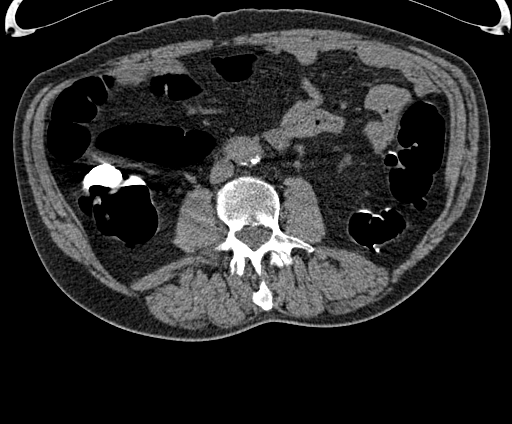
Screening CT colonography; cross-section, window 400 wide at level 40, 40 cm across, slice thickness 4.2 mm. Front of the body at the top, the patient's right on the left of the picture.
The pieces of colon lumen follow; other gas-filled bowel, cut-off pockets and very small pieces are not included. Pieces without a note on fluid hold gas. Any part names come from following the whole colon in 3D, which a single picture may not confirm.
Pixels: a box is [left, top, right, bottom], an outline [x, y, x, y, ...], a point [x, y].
Patient prone (face down): fluid settles along the anterior wall.
Height: about 3 cm above the iliac crests. The open lumen of the colon shows in 4 places.
Cecum near the ascending colon, on the patient's right, at [89, 163, 111, 192]: 1.8 cm wide, about 90% fluid, tagged (2500 HU), up to 20 mm deep, fluid at [89, 163, 111, 187]. Cecum-ascending junction, on the patient's right, at outline [130, 177, 141, 180, 156, 216, 152, 234, 136, 242, 102, 230, 103, 227, 113, 224, 112, 216, 105, 207, 95, 213, 96, 208, 102, 206, 103, 199, 117, 195, 123, 190, 121, 180]: 3.4 cm wide, fluid fills about 10%, tagged bright, near 540 HU, up to 9 mm deep, fluid at [121, 177, 143, 188]. Descending colon, on the patient's left, at outline [388, 212, 393, 212, 398, 217, 400, 220, 400, 229, 398, 229, 395, 234, 392, 234, 382, 241, 374, 241, 369, 246, 358, 241, 350, 230, 351, 222, 358, 214, 367, 214, 368, 216, 365, 220, 365, 224, 371, 226, 374, 223, 375, 218, 386, 223, 388, 220, 383, 214]: 1.5 cm wide, gas, with bright residue at its wall. Sigmoid colon near the descending colon, on the patient's left, at outline [419, 104, 431, 106, 443, 125, 439, 163, 428, 173, 430, 182, 426, 191, 419, 196, 422, 206, 412, 200, 398, 198, 391, 184, 392, 172, 408, 169, 399, 154, 420, 147, 416, 140, 407, 145, 399, 140, 404, 128, 403, 119]: 2.7 cm wide.
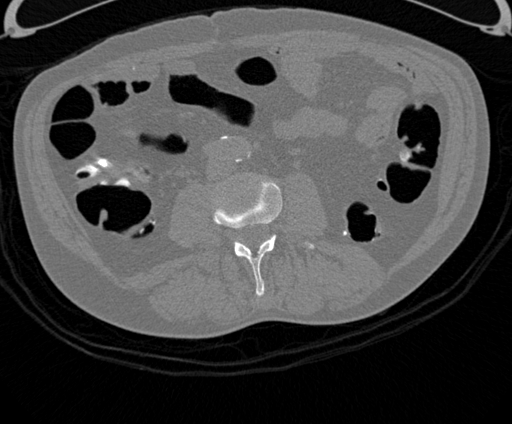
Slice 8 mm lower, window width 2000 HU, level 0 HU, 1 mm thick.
5 separate pieces of colon lumen.
Cecum near the ascending colon, on the patient's right, at [77, 179, 150, 231]: 2.9 cm wide, 10% of it is fluid, contrast-tagged, about 520 HU, fluid at [98, 179, 132, 190]. Cecum, on the patient's right, at [78, 165, 92, 176]: 0.8 cm wide, fluid fills about 75%, tagged bright, near 670 HU, up to 7 mm deep, fluid at [78, 165, 92, 173]. Descending colon, on the patient's left, at [347, 203, 375, 240]: 1.9 cm wide. Junction of the sigmoid and descending colon, on the patient's left, at [387, 165, 429, 202]: 2.4 cm wide. Sigmoid colon, on the patient's left, at [398, 105, 439, 167]: 2.5 cm wide.
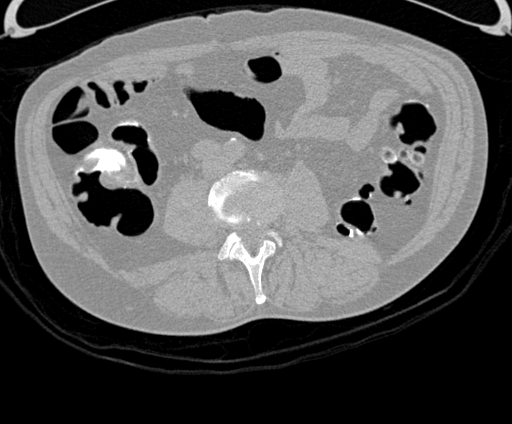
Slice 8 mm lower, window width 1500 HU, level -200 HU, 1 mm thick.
5 separate pieces of colon lumen.
Cecum near the ascending colon, on the patient's right, at outline [98, 149, 102, 150, 102, 170, 97, 180, 102, 187, 112, 191, 137, 190, 148, 198, 152, 219, 142, 232, 129, 235, 119, 231, 117, 226, 122, 217, 121, 212, 112, 216, 108, 225, 96, 225, 79, 208, 78, 203, 86, 202, 89, 194, 86, 190, 76, 195, 73, 193, 74, 185, 82, 180, 78, 169, 93, 168, 97, 163]: 2.5 cm wide, 10% of it is fluid, tagged (1060 HU), fluid at [78, 149, 102, 173]. Descending colon near the sigmoid colon, on the patient's left, at [341, 201, 372, 230]: 1.9 cm wide, gas, with bright residue at its wall. Junction of the sigmoid and descending colon, on the patient's left, at [360, 184, 373, 197]: 0.6 cm wide. Junction of the sigmoid and descending colon, on the patient's left, at outline [397, 162, 411, 171, 418, 182, 418, 186, 413, 191, 404, 195, 403, 192, 398, 189, 395, 189, 392, 192, 392, 195, 389, 195, 383, 191, 381, 182, 384, 177, 390, 177, 393, 174, 393, 170, 389, 167, 389, 164, 393, 165]: 1.7 cm wide, gas-filled; some tagged residue lies along the wall. Sigmoid colon, on the patient's left, at outline [410, 104, 422, 105, 431, 117, 435, 128, 425, 140, 415, 139, 411, 143, 408, 143, 404, 142, 400, 137, 405, 133, 403, 123, 399, 120, 394, 125, 392, 122, 393, 118, 401, 112, 403, 106]: 2.3 cm wide.